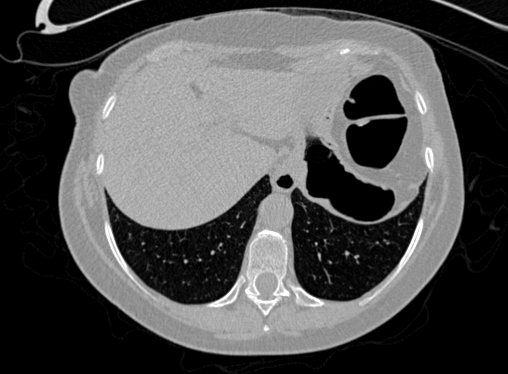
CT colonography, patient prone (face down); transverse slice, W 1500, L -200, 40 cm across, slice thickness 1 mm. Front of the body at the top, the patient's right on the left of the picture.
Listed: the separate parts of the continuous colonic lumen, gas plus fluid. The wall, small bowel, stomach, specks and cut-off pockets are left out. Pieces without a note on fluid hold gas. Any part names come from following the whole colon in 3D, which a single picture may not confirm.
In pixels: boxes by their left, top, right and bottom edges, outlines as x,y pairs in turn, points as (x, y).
Level: about 16 cm above the iliac crests. 2 separate pieces of colon lumen.
1. Splenic flexure, on the patient's left: (l=344, t=76, r=403, b=118); 3.0 cm wide.
2. Splenic flexure, on the patient's left: (l=346, t=117, r=406, b=167); 3.4 cm wide.